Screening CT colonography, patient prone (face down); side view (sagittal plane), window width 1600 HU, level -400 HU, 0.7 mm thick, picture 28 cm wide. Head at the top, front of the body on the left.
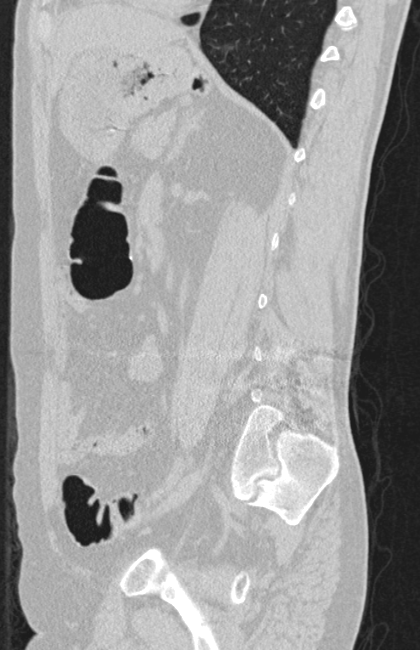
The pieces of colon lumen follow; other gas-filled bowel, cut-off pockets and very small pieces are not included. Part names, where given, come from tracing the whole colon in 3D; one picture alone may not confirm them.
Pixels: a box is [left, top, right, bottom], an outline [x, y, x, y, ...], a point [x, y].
The plane lies 4 cm left of the midline. Colon lumen: 3 pieces.
1. Sigmoid colon: outline [69, 476, 78, 477, 85, 486, 92, 488, 93, 492, 87, 498, 86, 503, 89, 507, 96, 501, 98, 503, 94, 518, 97, 526, 102, 524, 107, 507, 110, 529, 106, 538, 101, 537, 98, 541, 82, 545, 69, 529, 65, 514, 67, 504, 63, 495, 63, 485]; 1.8 cm wide; gas-filled, no fluid.
2. Transverse colon: [70, 179, 131, 298]; 3.4 cm wide; filled with gas.
3. Sigmoid colon: [119, 499, 132, 517]; 0.7 cm wide; gas-filled, no fluid.